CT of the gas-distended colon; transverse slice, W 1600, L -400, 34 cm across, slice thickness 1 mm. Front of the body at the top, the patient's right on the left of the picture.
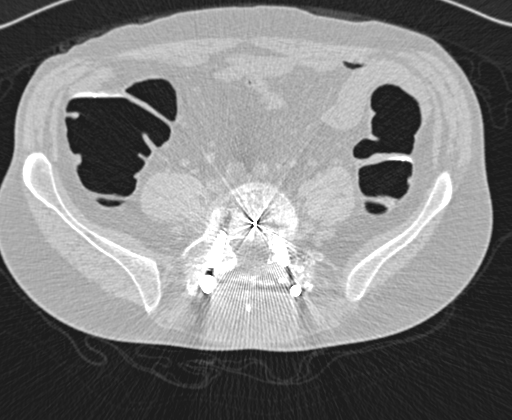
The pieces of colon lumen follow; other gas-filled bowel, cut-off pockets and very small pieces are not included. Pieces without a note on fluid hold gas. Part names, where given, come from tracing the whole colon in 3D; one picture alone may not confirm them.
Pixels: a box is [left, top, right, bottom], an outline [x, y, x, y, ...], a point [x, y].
Position: prone (lying on the front), as the fluid layers on the anterior side.
Level: about 3 cm below the top of the iliac crests. The open lumen of the colon shows in 5 places.
| Part | Side | Place | Width | Content |
| --- | --- | --- | --- | --- |
| ascending colon near the cecum | on the patient's right | [66, 93, 169, 195] | 4.4 cm | a little fluid, tagged bright, near 460 HU, up to 4 mm deep, fluid at [72, 93, 113, 98] |
| cecum | on the patient's right | outline [160, 79, 166, 81, 174, 91, 175, 114, 173, 119, 168, 118, 146, 101, 126, 90, 136, 83] | 1.8 cm | gas |
| sigmoid colon near the descending colon | on the patient's left | outline [384, 85, 398, 87, 417, 103, 419, 125, 412, 135, 411, 150, 409, 153, 376, 151, 366, 157, 355, 156, 354, 148, 362, 140, 377, 142, 380, 139, 373, 133, 372, 120, 376, 112, 372, 108, 371, 99, 373, 93] | 2.9 cm | gas |
| junction of the sigmoid and descending colon | on the patient's left | [359, 156, 411, 197] | 2.2 cm | fluid fills about 5%, tagged (690 HU), up to 5 mm deep, fluid at [390, 156, 409, 162] |
| junction of the sigmoid and descending colon | on the patient's left | [366, 203, 385, 213] | 0.6 cm | gas |
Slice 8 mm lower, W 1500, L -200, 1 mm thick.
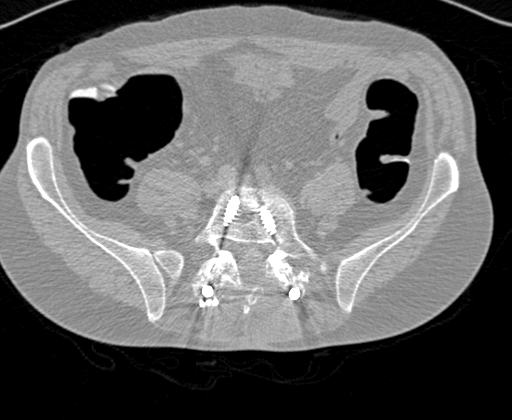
The open lumen of the colon shows in 2 places.
| Part | Side | Place | Width | Content |
| --- | --- | --- | --- | --- |
| stretch from the ascending colon to the cecum | on the patient's right | outline [147, 70, 151, 75, 174, 79, 181, 94, 180, 121, 163, 146, 140, 160, 129, 156, 122, 160, 133, 170, 129, 178, 116, 181, 128, 185, 123, 196, 115, 200, 102, 198, 90, 186, 74, 149, 76, 129, 69, 119, 70, 95, 91, 88, 102, 92, 104, 85, 108, 85, 113, 87, 112, 97, 117, 97, 117, 91, 130, 78, 143, 76] | 4.4 cm | about 5% fluid, contrast-tagged, about 480 HU, up to 11 mm deep, fluid at [70, 85, 113, 101] |
| sigmoid colon near the descending colon | on the patient's left | [356, 80, 417, 202] | 2.5 cm | gas |
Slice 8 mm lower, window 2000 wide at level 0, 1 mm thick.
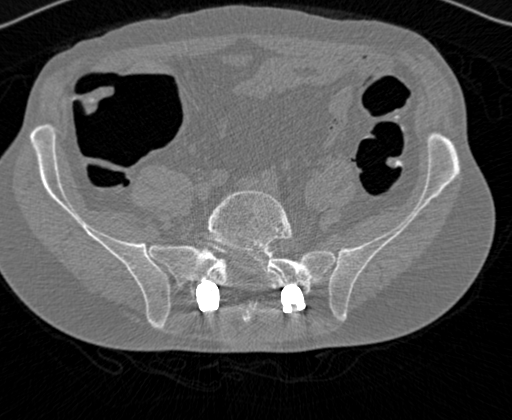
Colon lumen: 4 pieces.
| Part | Side | Place | Width | Content |
| --- | --- | --- | --- | --- |
| cecum near the ascending colon | on the patient's right | [73, 56, 181, 166] | 4.7 cm | 15% of it is fluid, not tagged, about 50 HU, up to 13 mm deep, fluid at [95, 56, 169, 75] |
| ascending colon | on the patient's right | outline [89, 165, 113, 172, 123, 173, 124, 178, 128, 180, 128, 183, 126, 185, 124, 185, 122, 182, 108, 186, 97, 185, 93, 183, 88, 175] | 1.1 cm | gas |
| junction of the sigmoid and descending colon | on the patient's left | [355, 122, 402, 194] | 1.9 cm | gas-filled; some tagged residue lies along the wall |
| sigmoid colon | on the patient's left | [362, 76, 409, 115] | 2.1 cm | gas |